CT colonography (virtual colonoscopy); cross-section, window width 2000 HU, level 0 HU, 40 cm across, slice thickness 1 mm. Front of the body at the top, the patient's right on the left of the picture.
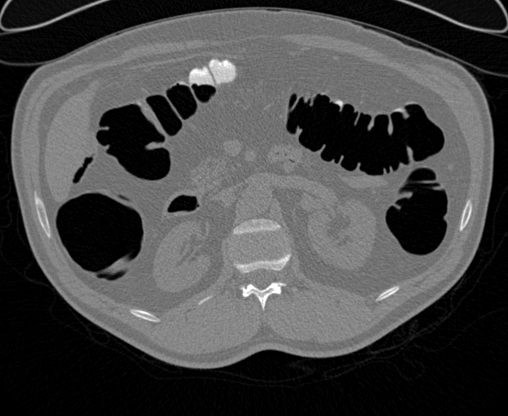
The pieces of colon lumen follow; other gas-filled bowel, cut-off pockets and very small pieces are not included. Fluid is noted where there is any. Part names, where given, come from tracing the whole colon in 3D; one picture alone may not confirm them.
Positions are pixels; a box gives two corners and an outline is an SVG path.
Patient prone (lying on the front): fluid settles along the front wall.
Height: about 10 cm above the top of the iliac crests. 8 separate pieces of colon lumen.
| Part | Side | Place | Width | Content |
| --- | --- | --- | --- | --- |
| ascending colon | on the patient's right | x1=57 y1=194 x2=142 y2=271 | 5.4 cm | gas |
| transverse colon | on the patient's right | outline M129 105H136L145 119L163 136L162 141L152 140L144 145L146 150L162 148L168 153L169 167L160 178L139 177L128 171L116 156L107 152L110 145L102 144L97 138L99 131L110 128L100 125L103 115Z | 3.1 cm | gas |
| ascending colon | on the patient's right | x1=98 y1=273 x2=121 y2=279 | 0.4 cm | gas |
| transverse colon | on the patient's right | outline M157 95L165 99L171 110L181 123L180 127L174 134H169L166 131L147 101V98Z | 1.4 cm | gas |
| transverse colon | on the patient's right | outline M211 60L216 61L214 92L210 94L207 100L203 101L198 98L195 90L190 85L188 89L195 102V108L193 113L183 118L167 95V91L176 86L177 82L186 79L192 69L202 68Z | 2.0 cm | 40% of it is fluid, contrast-tagged, about 620 HU, up to 22 mm deep, fluid at x1=177 y1=60 x2=216 y2=87 |
| transverse colon near the left colic (splenic) flexure | on the patient's left | outline M318 94L339 112L350 105L357 112L354 126L361 113L368 115V131L385 115L389 136L391 115L400 113L405 120L406 106L417 105L441 131L442 146L416 160L407 144L408 162L399 161L395 169L390 164L388 172L383 167L381 174L362 170L360 161L347 169L343 154L337 162L326 160L325 143L312 150L300 142L298 124L294 132L287 128L300 98L311 107Z | 3.1 cm | gas-filled; some tagged residue lies along the wall |
| descending colon near the left colic (splenic) flexure | on the patient's left | x1=386 y1=183 x2=446 y2=254 | 3.9 cm | gas |
| descending colon running into the left colic (splenic) flexure | on the patient's left | x1=408 y1=169 x2=434 y2=181 | 0.9 cm | gas |